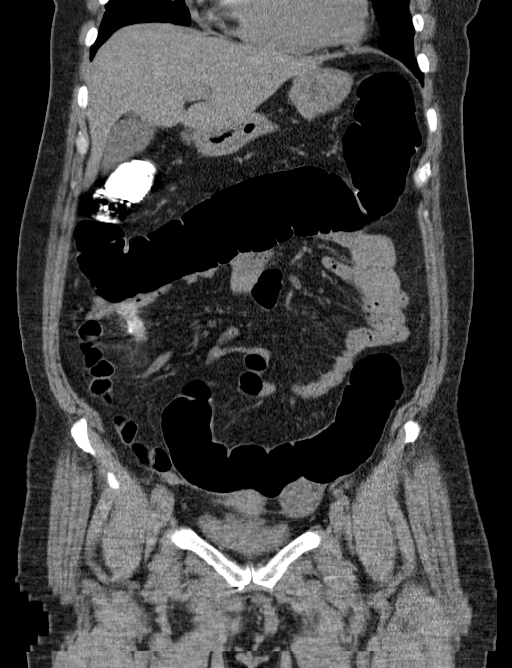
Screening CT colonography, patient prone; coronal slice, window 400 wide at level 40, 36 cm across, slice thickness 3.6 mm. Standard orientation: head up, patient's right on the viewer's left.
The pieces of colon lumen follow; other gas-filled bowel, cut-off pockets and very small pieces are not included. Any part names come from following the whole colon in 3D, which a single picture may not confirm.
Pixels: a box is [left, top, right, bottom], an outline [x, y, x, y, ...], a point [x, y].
Colon lumen: 6 pieces.
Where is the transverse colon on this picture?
On the patient's right, [76, 221, 121, 248], 1.7 cm wide, gas only; across the midline, outline [307, 167, 324, 172, 328, 182, 330, 175, 338, 177, 352, 194, 362, 217, 360, 225, 317, 228, 315, 233, 302, 235, 296, 234, 290, 224, 291, 234, 281, 240, 275, 236, 269, 247, 236, 247, 236, 253, 227, 261, 220, 262, 218, 258, 214, 265, 202, 270, 183, 273, 119, 299, 104, 297, 100, 285, 81, 266, 79, 257, 94, 249, 122, 241, 121, 253, 127, 255, 132, 239, 142, 238, 149, 244, 149, 235, 173, 221, 183, 228, 185, 214, 233, 186], 4.7 cm wide, no fluid; transverse colon running into the right colic (hepatic) flexure, on the patient's right, outline [132, 161, 147, 161, 153, 166, 154, 176, 148, 190, 141, 199, 130, 203, 120, 221, 106, 221, 93, 216, 91, 210, 94, 194, 104, 188, 110, 175, 119, 165], 2.7 cm wide, fluid-filled, almost no gas, tagged bright, near 850 HU; splenic flexure running into the transverse colon, on the patient's left, [344, 73, 419, 215], 4.4 cm wide, no fluid.
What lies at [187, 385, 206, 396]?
Sigmoid colon, 0.7 cm wide, filled with gas.
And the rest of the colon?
Sigmoid colon near the descending colon, across the midline, outline [373, 356, 389, 358, 397, 367, 398, 392, 370, 453, 350, 471, 322, 482, 299, 471, 278, 492, 268, 495, 256, 485, 225, 491, 207, 488, 188, 480, 175, 464, 163, 428, 163, 413, 175, 401, 207, 406, 209, 442, 224, 448, 225, 464, 233, 450, 241, 447, 261, 448, 268, 458, 278, 447, 289, 445, 294, 454, 296, 443, 319, 436, 337, 421, 346, 388, 354, 385, 353, 369], 3.3 cm wide, gas only.